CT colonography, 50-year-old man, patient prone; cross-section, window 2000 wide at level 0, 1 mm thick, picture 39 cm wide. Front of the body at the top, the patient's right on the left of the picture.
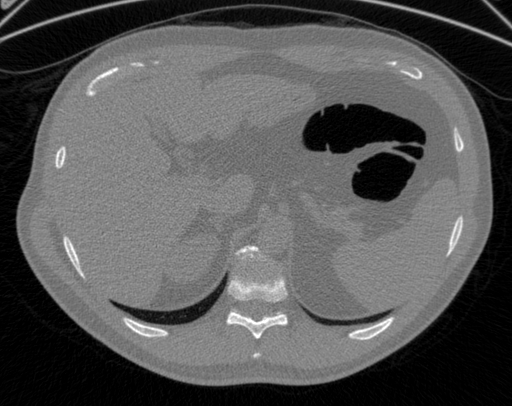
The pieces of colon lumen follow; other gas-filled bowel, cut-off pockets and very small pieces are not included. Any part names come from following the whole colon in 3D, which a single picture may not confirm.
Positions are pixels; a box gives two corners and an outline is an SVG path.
Level: about 21 cm above the iliac crests. Colon lumen: 3 pieces.
1. Left colic (splenic) flexure running into the transverse colon, on the patient's left: x1=303 y1=104 x2=424 y2=152; 3.0 cm wide; no fluid.
2. Descending colon running into the left colic (splenic) flexure, on the patient's left: x1=353 y1=153 x2=414 y2=200; 3.3 cm wide; no fluid.
3. Left colic (splenic) flexure, on the patient's left: x1=395 y1=146 x2=422 y2=158; 0.7 cm wide; no fluid.